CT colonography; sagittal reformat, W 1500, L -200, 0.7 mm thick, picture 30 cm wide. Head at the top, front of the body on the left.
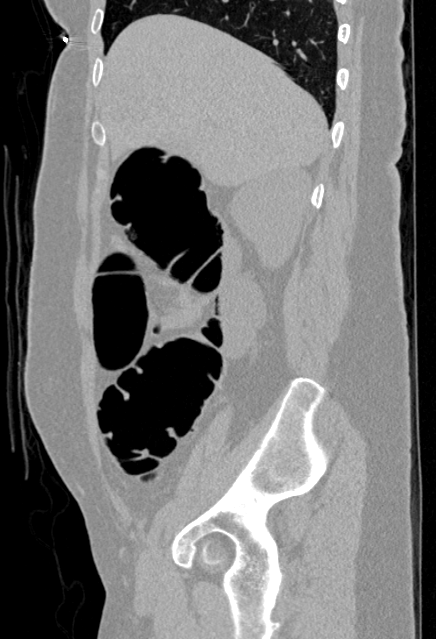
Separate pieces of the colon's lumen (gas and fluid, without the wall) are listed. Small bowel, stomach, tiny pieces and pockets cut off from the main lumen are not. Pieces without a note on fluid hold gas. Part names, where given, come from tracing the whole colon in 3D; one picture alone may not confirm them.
Boxes give (left top right bottom), outlines (x y x y ...) and points (x y), in pixels.
Position: supine (lying on the back), as the fluid layers on the back side.
The plane lies 7 cm right of the midline. 3 separate pieces of colon lumen.
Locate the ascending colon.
Outline (142 148 162 151 158 157 164 164 182 158 198 172 197 189 215 225 224 223 236 239 242 268 257 275 265 318 255 344 246 346 226 373 206 374 213 388 188 430 178 435 173 426 164 428 175 440 170 452 130 450 139 455 126 461 157 462 131 474 108 445 113 432 101 430 99 404 111 385 125 402 130 398 118 378 130 368 142 374 137 362 153 347 182 338 212 347 202 329 218 312 220 298 192 284 223 253 218 247 182 282 171 270 187 248 161 268 129 239 137 234 130 231 131 221 122 224 112 214 113 203 123 198 118 192 112 198 111 187 120 166), 5.2 cm wide, about 20% fluid, untagged (30 HU), up to 37 mm deep, fluid at (212 223 265 376).
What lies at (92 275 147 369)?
Transverse colon, 3.7 cm wide.
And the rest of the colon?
Transverse colon, (98 254 134 271), 1.1 cm wide.